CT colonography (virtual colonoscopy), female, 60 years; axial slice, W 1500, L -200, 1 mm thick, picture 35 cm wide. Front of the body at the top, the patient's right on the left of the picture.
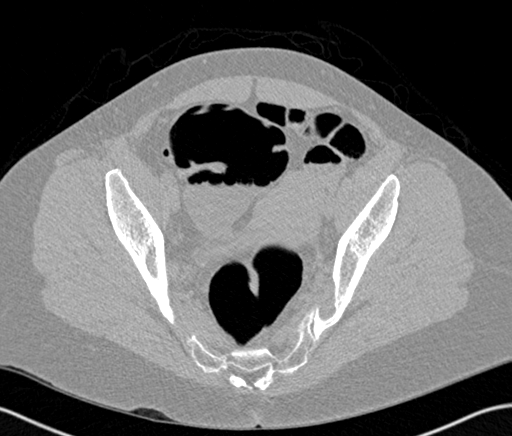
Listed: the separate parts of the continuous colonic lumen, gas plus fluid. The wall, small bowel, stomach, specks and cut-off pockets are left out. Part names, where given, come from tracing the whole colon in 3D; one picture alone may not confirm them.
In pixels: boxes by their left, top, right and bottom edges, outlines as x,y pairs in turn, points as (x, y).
Position: supine (lying on the back), as the fluid layers on the back side.
The slice lies about 8 cm below the top of the iliac crests. Colon lumen: 2 pieces.
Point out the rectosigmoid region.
Near the midline, outline (268,248,295,254,300,259,300,283,272,322,265,323,241,343,214,314,209,300,211,281,222,267,240,264,246,270,248,289,257,298,260,278,254,259), 3.1 cm wide, filled with gas.
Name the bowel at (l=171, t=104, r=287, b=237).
Cecum near the ascending colon, 4.0 cm wide, fluid fills about 35%, untagged (30 HU), up to 39 mm deep, fluid at (l=184, t=181, r=275, b=237).
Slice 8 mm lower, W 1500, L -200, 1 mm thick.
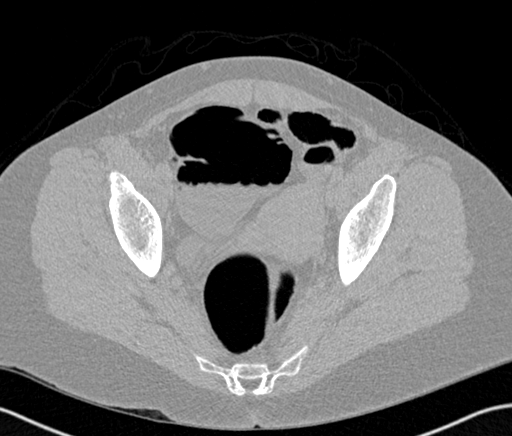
The open lumen of the colon shows in 3 places.
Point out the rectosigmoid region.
Rectum near the sigmoid colon, near the midline, (l=204, t=256, r=267, b=352), 4.4 cm wide, gas only; near the midline, outline (286,275,292,278,293,283,291,286,291,292,288,297,287,303,281,314,277,318,277,293,282,285,283,276), 0.8 cm wide, gas-filled, no fluid.
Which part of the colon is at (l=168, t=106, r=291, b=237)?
Cecum near the ascending colon, 5.2 cm wide, 40% of it is fluid, untagged (20 HU), up to 39 mm deep, fluid at (l=168, t=181, r=281, b=237).
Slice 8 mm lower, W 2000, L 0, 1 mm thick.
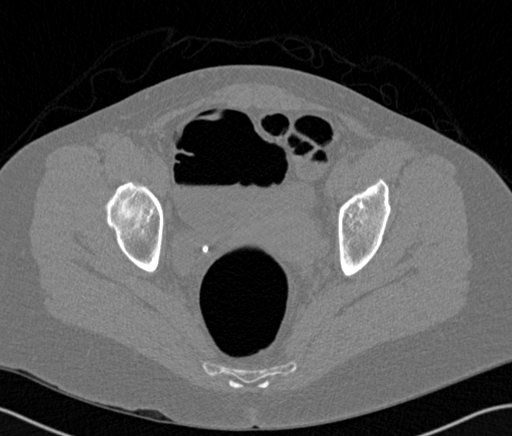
2 separate pieces of colon lumen.
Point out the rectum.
Near the midline, (l=200, t=249, r=287, b=356), 5.9 cm wide, no fluid.
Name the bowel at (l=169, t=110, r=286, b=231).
Cecum, 6.2 cm wide, fluid fills about 40%, untagged (20 HU), up to 35 mm deep, fluid at (l=169, t=181, r=282, b=231).